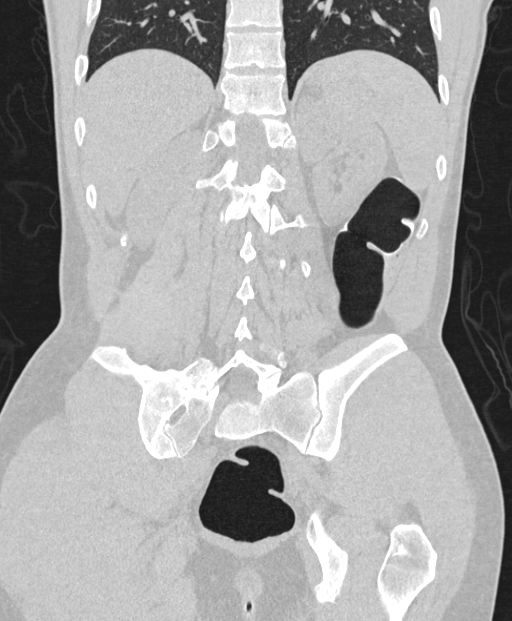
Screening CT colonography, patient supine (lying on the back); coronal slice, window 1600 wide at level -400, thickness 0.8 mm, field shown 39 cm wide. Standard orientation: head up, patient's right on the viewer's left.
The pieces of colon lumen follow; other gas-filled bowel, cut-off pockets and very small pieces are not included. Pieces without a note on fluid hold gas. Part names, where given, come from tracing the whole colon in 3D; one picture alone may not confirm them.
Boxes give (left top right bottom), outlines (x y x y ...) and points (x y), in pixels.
Colon lumen: 2 pieces.
Rectum, across the midline, at (199 447 294 541): 5.0 cm wide. Descending colon, on the patient's left, at outline (386 179 395 179 413 193 418 209 406 239 393 251 365 242 368 249 383 256 381 290 368 321 351 326 340 312 341 293 333 270 335 245 338 234 350 231 348 224 353 216): 4.1 cm wide, under 5% fluid, contrast-tagged, about 420 HU, fluid at (402 216 414 233).